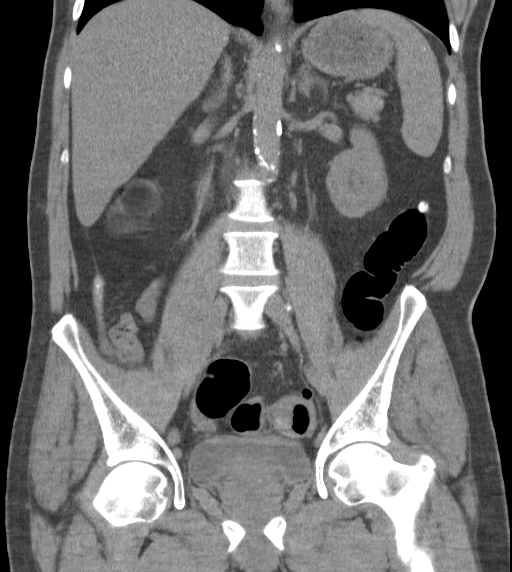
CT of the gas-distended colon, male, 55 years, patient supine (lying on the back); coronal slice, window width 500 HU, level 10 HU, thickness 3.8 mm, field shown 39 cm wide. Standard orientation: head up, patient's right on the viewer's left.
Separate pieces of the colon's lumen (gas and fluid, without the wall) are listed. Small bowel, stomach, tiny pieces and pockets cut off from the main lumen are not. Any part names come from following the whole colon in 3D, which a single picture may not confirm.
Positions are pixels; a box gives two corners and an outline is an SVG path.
5 separate pieces of colon lumen.
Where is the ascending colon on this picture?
On the patient's right, x1=107 y1=179 x2=156 y2=232, 2.6 cm wide, part gas, part fluid.
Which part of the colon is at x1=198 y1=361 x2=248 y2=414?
Sigmoid colon, 2.5 cm wide, gas only.
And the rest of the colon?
Sigmoid colon, near the midline, x1=232 y1=406 x2=258 y2=429, 1.6 cm wide, gas only.
Sigmoid colon, on the patient's left, x1=294 y1=407 x2=306 y2=431, 0.9 cm wide, filled with gas.
Descending colon near the sigmoid colon, on the patient's left, outline M407 213H416L423 220L421 243L408 259L401 260L398 268H390L394 279L381 296L365 293L360 298L381 306L378 321L372 326L361 327L345 313V290L358 273L382 280L366 267V255L381 235L390 232L394 221Z, 2.5 cm wide, filled with gas.